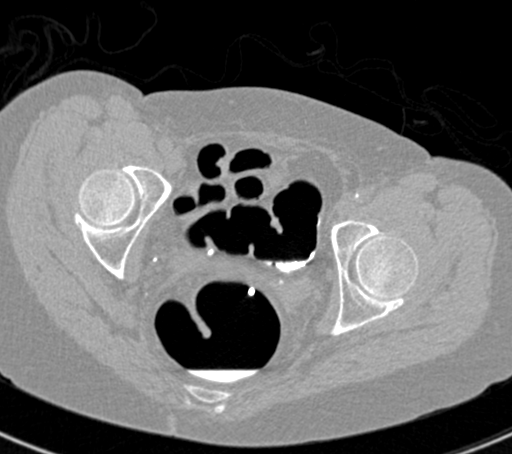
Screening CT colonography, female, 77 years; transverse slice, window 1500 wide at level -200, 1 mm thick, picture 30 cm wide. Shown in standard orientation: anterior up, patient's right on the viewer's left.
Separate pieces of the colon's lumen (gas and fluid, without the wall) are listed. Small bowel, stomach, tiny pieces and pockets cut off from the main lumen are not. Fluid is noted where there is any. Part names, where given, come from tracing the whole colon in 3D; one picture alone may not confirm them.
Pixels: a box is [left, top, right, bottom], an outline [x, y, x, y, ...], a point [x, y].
The fluid lies against the back wall of the bowel, so the patient is supine.
Height: about 11 cm below the top of the iliac crests. 2 separate pieces of colon lumen.
1. Rectum near the sigmoid colon: [155, 283, 279, 381]; 4.0 cm wide; about 10% fluid, contrast-tagged, about 880 HU, up to 9 mm deep, fluid at [188, 367, 259, 381].
2. Sigmoid colon, near the midline: outline [295, 182, 314, 187, 321, 201, 316, 214, 314, 255, 304, 265, 289, 271, 265, 265, 254, 254, 253, 242, 247, 245, 246, 253, 231, 253, 219, 248, 208, 234, 203, 236, 203, 246, 190, 240, 189, 230, 201, 218, 220, 211, 228, 220, 232, 209, 239, 205, 263, 209, 270, 218, 269, 226, 281, 235, 284, 229, 273, 210, 274, 199]; 2.4 cm wide; fluid fills about 10%, contrast-tagged, about 850 HU, fluid at [260, 250, 314, 271].